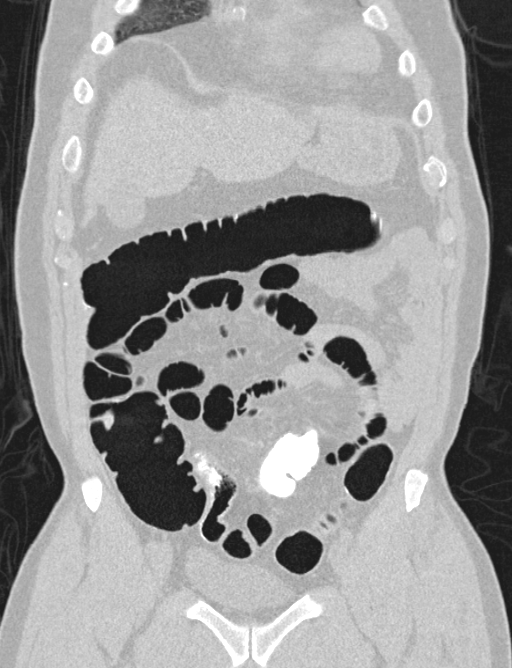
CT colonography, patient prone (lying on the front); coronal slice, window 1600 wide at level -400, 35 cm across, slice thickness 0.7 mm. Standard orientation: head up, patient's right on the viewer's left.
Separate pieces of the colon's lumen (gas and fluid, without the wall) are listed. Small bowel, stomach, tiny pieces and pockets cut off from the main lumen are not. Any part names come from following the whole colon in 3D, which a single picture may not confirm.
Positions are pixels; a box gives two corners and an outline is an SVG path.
The open lumen of the colon shows in 5 places.
Transverse colon, across the midline, at outline M316 194L367 206L374 240L350 251H293L248 270L192 276L180 291L166 293L163 307L140 315L114 342L96 349L89 343L96 307L85 300L81 280L91 265L101 260L109 265L115 250L145 236L165 232L169 237L179 229L185 242V228L192 223L200 222L206 232L209 222L216 220L221 228L223 219L236 223L279 199Z: 4.5 cm wide, gas-filled; some tagged residue lies along the wall. Cecum, on the patient's right, at outline M139 392H152L157 397L154 402L163 405L166 417L161 429L173 425L183 440L175 463L188 462L191 470L186 475L195 482L191 489L204 492L202 512L191 525L184 522L180 528L171 530L141 519L119 489L118 471L107 463L108 453L105 449L100 452L95 445L92 424L101 423L107 432L115 423V413L109 408L91 416L92 406L118 404Z: 4.4 cm wide, gas-filled, no fluid. Sigmoid colon, on the patient's left, at outline M308 428H314L317 432V457L300 478L293 474L288 476L293 479V490L286 496H278L261 488V467L276 443L286 435L296 439Z: 2.5 cm wide, filled with fluid, tagged bright, near 1220 HU. Sigmoid colon, on the patient's left, at x1=276 y1=531 x2=321 y2=573: 2.6 cm wide, gas-filled, no fluid. Junction of the sigmoid and descending colon, on the patient's left, at outline M379 445L386 446L391 453V460L382 482L369 498H355L345 484L347 472L363 453L371 447Z: 2.3 cm wide, gas-filled, no fluid.